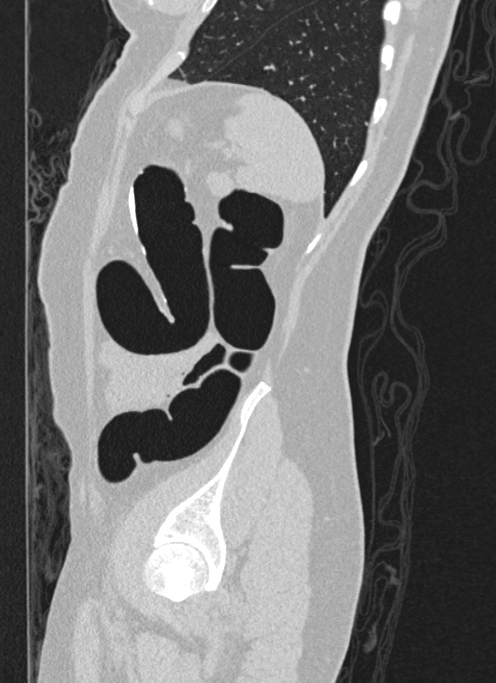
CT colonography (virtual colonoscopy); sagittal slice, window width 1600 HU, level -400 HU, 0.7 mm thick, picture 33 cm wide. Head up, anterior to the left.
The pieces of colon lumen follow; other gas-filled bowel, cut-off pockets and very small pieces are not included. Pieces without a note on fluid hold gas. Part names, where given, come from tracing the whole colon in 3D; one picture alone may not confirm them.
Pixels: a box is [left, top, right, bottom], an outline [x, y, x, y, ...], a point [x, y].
The fluid lies against the anterior wall of the bowel, so the patient is prone.
The plane lies 10 cm left of the midline. Colon lumen: 4 pieces.
Transverse colon at outline [150, 165, 172, 171, 182, 185, 184, 202, 192, 207, 191, 223, 200, 232, 208, 297, 207, 325, 201, 337, 187, 348, 157, 354, 132, 351, 118, 343, 103, 323, 97, 297, 99, 273, 110, 262, 122, 261, 138, 274, 167, 321, 171, 325, 176, 319, 131, 217, 130, 189]: 3.7 cm wide, under 5% fluid, tagged bright, near 1380 HU, up to 6 mm deep, fluid at [129, 187, 137, 225]. Junction of the sigmoid and descending colon at outline [219, 370, 237, 376, 239, 387, 219, 429, 206, 444, 187, 456, 150, 462, 144, 462, 138, 452, 133, 452, 135, 465, 126, 477, 110, 481, 102, 474, 99, 440, 114, 417, 126, 412, 160, 410, 172, 421, 169, 407, 173, 399, 186, 389, 199, 388]: 3.4 cm wide. Descending colon at [210, 191, 282, 349]: 4.0 cm wide. Descending colon at [230, 352, 250, 370]: 1.2 cm wide.